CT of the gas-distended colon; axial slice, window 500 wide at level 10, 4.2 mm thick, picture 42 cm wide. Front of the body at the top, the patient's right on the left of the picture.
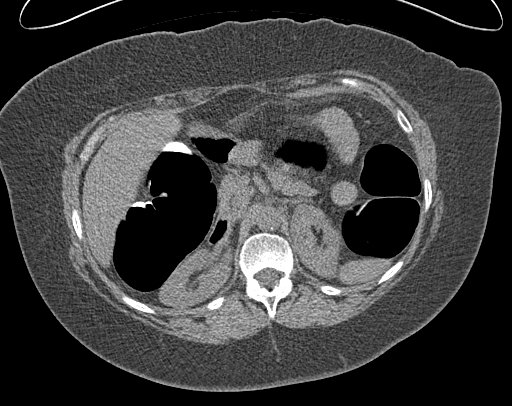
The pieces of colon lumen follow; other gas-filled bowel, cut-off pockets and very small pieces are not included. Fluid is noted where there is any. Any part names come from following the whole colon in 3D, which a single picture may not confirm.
Positions are pixels; a box gives two corners and an outline is an SVG path.
Position: prone (lying on the front), as the fluid layers on the anterior side.
Level: about 13 cm above the iliac crests. 3 separate pieces of colon lumen.
1. Colon, on the patient's right: outline M173 143L187 147L190 156L205 165L210 176L206 184L215 189V204L200 241L158 286L142 290L124 279L115 265L117 236L134 204L148 203L156 212L153 201L169 196L166 190L151 192L150 172Z; 5.4 cm wide; a little fluid, tagged bright, near 1010 HU, up to 12 mm deep, fluid at x1=165 y1=143 x2=190 y2=157 and x1=133 y1=202 x2=147 y2=208.
2. Colon, on the patient's left: x1=344 y1=199 x2=418 y2=256; 4.0 cm wide; gas-filled; some tagged residue lies along the wall.
3. Colon, on the patient's left: x1=361 y1=145 x2=419 y2=195; 3.9 cm wide.